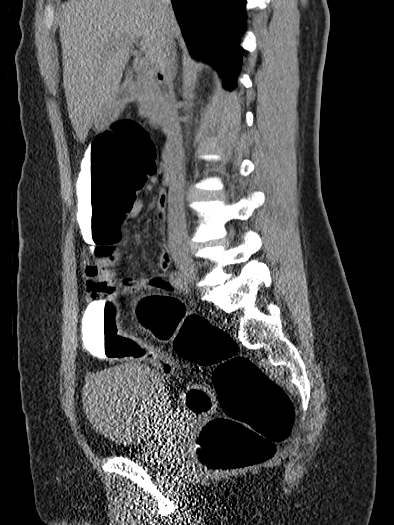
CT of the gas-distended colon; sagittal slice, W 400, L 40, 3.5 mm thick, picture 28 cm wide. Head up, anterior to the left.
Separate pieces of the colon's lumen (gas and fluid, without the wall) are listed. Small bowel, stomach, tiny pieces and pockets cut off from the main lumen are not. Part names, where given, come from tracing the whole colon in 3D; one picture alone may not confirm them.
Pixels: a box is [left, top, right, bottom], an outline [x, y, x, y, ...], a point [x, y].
Patient prone (face down): fluid settles along the anterior wall.
The plane lies 2 cm right of the midline. Colon lumen: 7 pieces.
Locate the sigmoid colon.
Outline [97, 301, 104, 301, 112, 310, 115, 327, 115, 332, 112, 335, 128, 339, 135, 345, 137, 352, 99, 357, 89, 351, 83, 338, 83, 318, 88, 305], 2.2 cm wide, 60% of it is fluid, tagged bright, near 1420 HU, up to 18 mm deep, fluid at [83, 301, 107, 357]; [139, 297, 184, 338], 2.5 cm wide, gas-filled, no fluid; outline [191, 317, 205, 321, 208, 329, 211, 327, 221, 331, 231, 339, 236, 350, 228, 357, 227, 355, 205, 365, 184, 357, 174, 344, 186, 320], 2.6 cm wide, gas-filled, no fluid; [186, 391, 209, 411], 1.1 cm wide, filled with gas.
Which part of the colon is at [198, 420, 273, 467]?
Rectum, 3.1 cm wide, filled with gas.
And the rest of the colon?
Transverse colon, [77, 122, 154, 243], 4.2 cm wide, about 20% fluid, contrast-tagged, about 930 HU, up to 13 mm deep, fluid at [77, 147, 94, 243].
Rectosigmoid region, outline [235, 359, 248, 361, 262, 378, 285, 396, 292, 418, 283, 439, 272, 439, 223, 408, 213, 381, 214, 372], 3.4 cm wide, gas only.